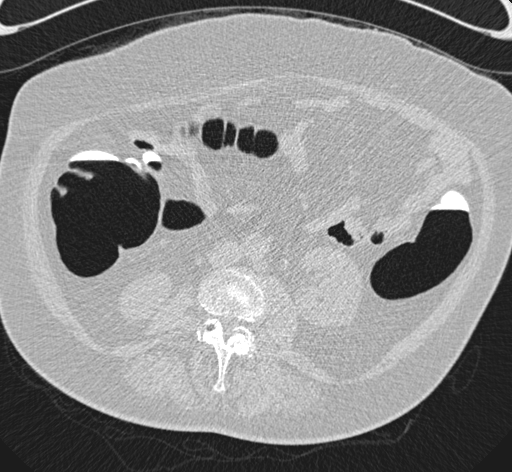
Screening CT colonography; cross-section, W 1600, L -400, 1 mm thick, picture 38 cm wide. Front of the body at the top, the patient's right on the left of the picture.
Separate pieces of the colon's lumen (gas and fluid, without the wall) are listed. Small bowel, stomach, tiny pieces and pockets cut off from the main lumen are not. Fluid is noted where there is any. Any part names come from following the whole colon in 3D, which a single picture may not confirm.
Positions are pixels; a box gives two corners and an outline is an SVG path.
Patient prone (lying on the front): fluid settles along the anterior wall.
Level: about 3 cm above the iliac crests. The open lumen of the colon shows in 5 places.
Loop of colon, on the patient's right, at x1=51 y1=151 x2=160 y2=276: 5.5 cm wide, 5% of it is fluid, tagged (870 HU), fluid at outline M87 151H99L121 159L130 158L135 160H144L146 158V151H153L158 156L159 162L141 161L138 164H133L131 168L119 161L112 160L71 162V159L74 156Z. Loop of colon, near the midline, at x1=203 y1=119 x2=222 y2=149: 1.4 cm wide. Loop of colon, near the midline, at x1=223 y1=123 x2=235 y2=145: 0.7 cm wide. Loop of colon, near the midline, at x1=238 y1=127 x2=277 y2=156: 1.8 cm wide. Loop of colon, on the patient's left, at outline M449 191L461 195L468 207L471 240L462 258L447 276L423 291L397 298L378 294L371 282L376 263L400 245L414 243L430 208Z: 3.8 cm wide, 10% of it is fluid, tagged bright, near 880 HU, up to 16 mm deep, fluid at x1=430 y1=191 x2=468 y2=212.